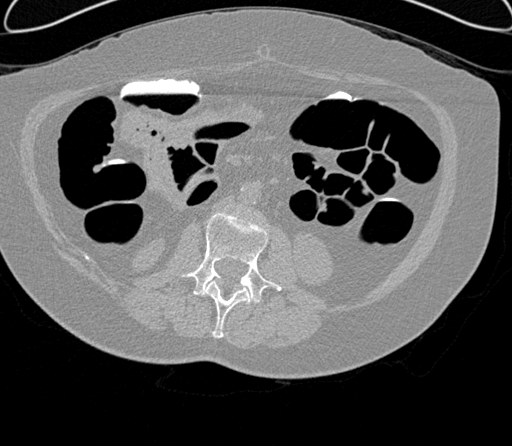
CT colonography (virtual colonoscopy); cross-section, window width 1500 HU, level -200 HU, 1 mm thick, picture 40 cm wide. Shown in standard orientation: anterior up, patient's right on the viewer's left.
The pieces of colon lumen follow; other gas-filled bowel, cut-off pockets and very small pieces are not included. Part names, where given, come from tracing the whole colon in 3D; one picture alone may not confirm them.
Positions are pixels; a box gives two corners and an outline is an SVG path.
Patient prone (face down): fluid settles along the front wall.
Level: about 5 cm above the top of the iliac crests. The open lumen of the colon shows in 5 places.
1. Colon, on the patient's right: outline M98 97L111 102L115 116L109 123L113 139L106 143L109 151L92 166V172L98 173L111 160H123L138 166L145 185L133 198L104 200L84 208L68 199L61 186L58 141L73 111Z; 3.6 cm wide; a little fluid, contrast-tagged, about 780 HU, up to 6 mm deep, fluid at x1=106 y1=159 x2=126 y2=166.
2. Colon, on the patient's right: x1=85 y1=204 x2=142 y2=242; 2.9 cm wide; gas only.
3. Colon, on the patient's right: x1=122 y1=79 x2=199 y2=114; 2.5 cm wide; 55% of it is fluid, contrast-tagged, about 750 HU, up to 15 mm deep, fluid at x1=122 y1=79 x2=199 y2=97.
4. Colon, on the patient's left: outline M339 91L375 102L411 120L438 151L433 175L423 182L405 176L399 161L385 151L389 132L380 149L370 147L374 118L368 123L362 145L341 149L294 138L290 130L297 118L310 106Z; 4.3 cm wide; a little fluid, contrast-tagged, about 730 HU, fluid at x1=324 y1=91 x2=360 y2=102.
5. Colon, on the patient's left: x1=361 y1=197 x2=412 y2=243; 3.3 cm wide; about 5% fluid, tagged bright, near 520 HU, up to 4 mm deep, fluid at x1=381 y1=197 x2=398 y2=201.